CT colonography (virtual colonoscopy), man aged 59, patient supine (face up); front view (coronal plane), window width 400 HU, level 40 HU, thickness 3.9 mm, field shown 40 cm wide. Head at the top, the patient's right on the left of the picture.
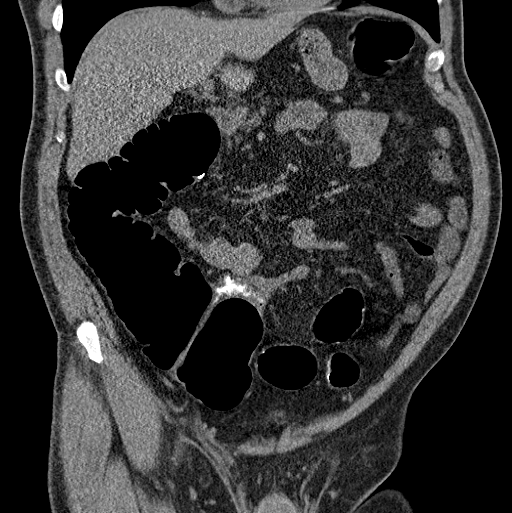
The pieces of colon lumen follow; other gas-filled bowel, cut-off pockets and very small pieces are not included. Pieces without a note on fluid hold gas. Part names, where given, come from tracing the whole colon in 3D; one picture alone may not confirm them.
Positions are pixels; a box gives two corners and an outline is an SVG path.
6 separate pieces of colon lumen.
Hepatic flexure running into the ascending colon, on the patient's right, at outline M194 114L210 119L218 133L205 169L189 172L191 181L175 189L157 179L166 194L154 198L159 203L154 211L115 207L109 215L147 226L150 242L159 237L176 251L171 273L179 277L190 264L209 290L191 333L170 366L162 368L144 351L154 342L137 338L80 250L70 228L69 197L74 188H84L76 179L87 167L104 163L112 172L116 158L129 164L122 151L128 143L135 146L140 131L148 134L154 125L160 132L161 122L169 125L173 117Z: 5.5 cm wide. Cecum near the ascending colon, near the midline, at outline M231 299L244 301L256 311L261 330L245 364L250 374L248 386L233 406L215 408L180 378L188 355L210 324L213 312Z: 4.7 cm wide. Sigmoid colon near the rectum, on the patient's left, at x1=260 y1=347 x2=314 y2=388: 3.2 cm wide. Sigmoid colon, on the patient's left, at x1=316 y1=290 x2=361 y2=340: 2.8 cm wide. Sigmoid colon, on the patient's left, at x1=330 y1=355 x2=357 y2=385: 1.6 cm wide, gas, with bright residue at its wall. Left colic (splenic) flexure, on the patient's left, at x1=355 y1=23 x2=412 y2=58: 2.5 cm wide.